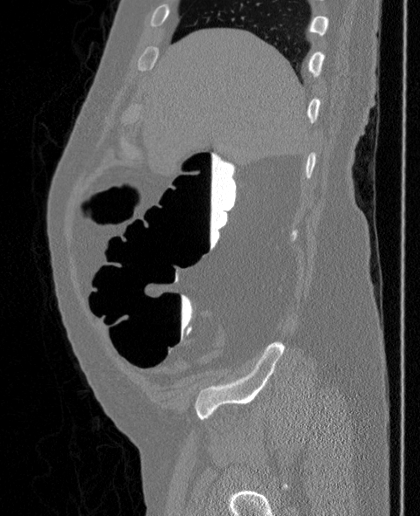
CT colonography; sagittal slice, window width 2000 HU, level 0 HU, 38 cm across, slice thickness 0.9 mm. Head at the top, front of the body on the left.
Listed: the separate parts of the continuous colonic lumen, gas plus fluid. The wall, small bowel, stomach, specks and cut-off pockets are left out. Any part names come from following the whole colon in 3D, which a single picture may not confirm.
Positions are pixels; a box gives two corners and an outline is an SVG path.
The fluid lies against the back wall of the bowel, so the patient is supine (lying on the back).
The plane lies 13 cm right of the midline. The open lumen of the colon shows in 2 places.
| Part | Place | Width | Content |
| --- | --- | --- | --- |
| transverse colon | x1=83 y1=186 x2=137 y2=223 | 3.1 cm | no fluid |
| stretch from the ascending colon to the cecum | outline M201 153L234 166V203L212 249L193 264L172 265L177 282L144 286L151 298L184 295L191 328L166 347L162 360L140 367L119 353L110 337V327L129 315L107 324L105 314L91 310L89 297L98 291L93 280L104 265L122 266L108 261L109 241L126 242L127 227L138 219L148 228L147 210L163 207L159 202L167 189L177 188L173 182L179 175L201 172L182 168Z | 5.8 cm | 15% of it is fluid, tagged (1100 HU), up to 27 mm deep, fluid at x1=207 y1=153 x2=235 y2=250, x1=173 y1=270 x2=178 y2=282 and x1=179 y1=295 x2=191 y2=340 |